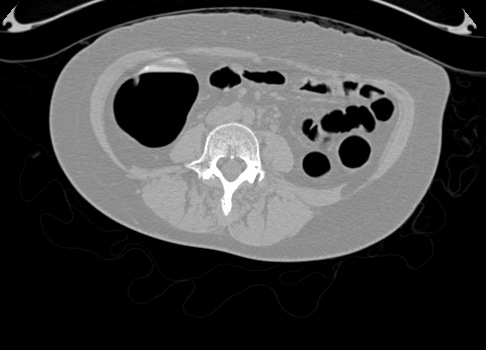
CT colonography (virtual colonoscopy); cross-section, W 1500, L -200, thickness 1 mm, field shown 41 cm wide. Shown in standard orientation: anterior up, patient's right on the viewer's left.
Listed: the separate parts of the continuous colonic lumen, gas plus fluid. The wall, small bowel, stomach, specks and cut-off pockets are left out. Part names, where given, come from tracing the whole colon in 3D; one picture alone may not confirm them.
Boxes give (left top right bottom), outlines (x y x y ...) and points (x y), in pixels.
The fluid lies against the front wall of the bowel, so the patient is prone (lying on the front).
Level: about 1 cm above the iliac crests. Colon lumen: 2 pieces.
| Part | Side | Place | Width | Content |
| --- | --- | --- | --- | --- |
| loop of colon | on the patient's right | (114 58 197 146) | 5.4 cm | 10% of it is fluid, tagged bright, near 200 HU, up to 14 mm deep, fluid at (141 58 190 74) |
| loop of colon | on the patient's left | (339 136 369 167) | 2.5 cm | gas-filled, no fluid |